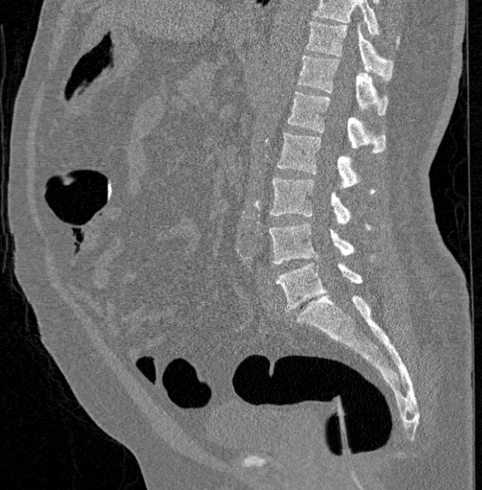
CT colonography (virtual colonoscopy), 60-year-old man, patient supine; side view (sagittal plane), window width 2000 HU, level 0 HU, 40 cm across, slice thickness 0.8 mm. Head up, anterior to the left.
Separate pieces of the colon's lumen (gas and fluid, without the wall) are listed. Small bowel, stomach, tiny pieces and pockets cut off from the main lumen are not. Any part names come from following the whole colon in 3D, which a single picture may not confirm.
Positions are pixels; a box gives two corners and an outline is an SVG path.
The plane lies in the midline. 4 separate pieces of colon lumen.
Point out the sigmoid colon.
x1=163 y1=359 x2=210 y2=407, 2.7 cm wide, no fluid.
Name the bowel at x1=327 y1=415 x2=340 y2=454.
Rectum, 1.0 cm wide, gas-filled; some tagged residue lies along the wall.
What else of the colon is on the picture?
Transverse colon, x1=45 y1=171 x2=111 y2=224, 3.3 cm wide, a trace of fluid.
Rectum near the sigmoid colon, outline M253 355L266 358L271 378L275 363L289 356L340 362L356 371L384 398L391 422L386 441L373 450L353 452L345 421L347 412L339 393L326 401L253 404L244 400L236 392L233 378L240 363Z, 3.8 cm wide, gas-filled; some tagged residue lies along the wall.